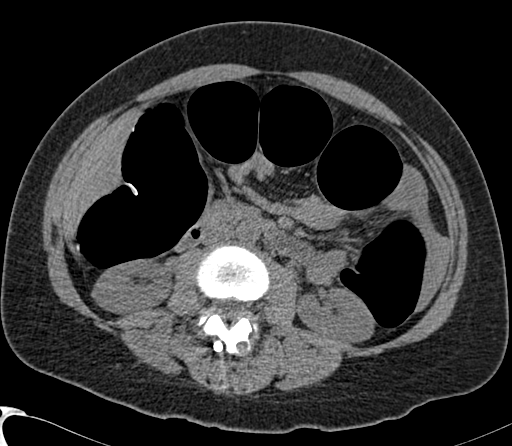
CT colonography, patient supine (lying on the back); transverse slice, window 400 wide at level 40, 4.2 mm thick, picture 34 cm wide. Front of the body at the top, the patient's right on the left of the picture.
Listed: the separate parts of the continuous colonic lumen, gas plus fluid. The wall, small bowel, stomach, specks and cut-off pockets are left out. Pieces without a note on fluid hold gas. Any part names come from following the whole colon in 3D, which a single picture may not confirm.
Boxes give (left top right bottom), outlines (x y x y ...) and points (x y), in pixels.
Height: about 7 cm above the iliac crests. Colon lumen: 5 pieces.
1. Loop of colon, on the patient's right: outline (146 114 184 130 205 178 205 198 195 220 169 247 154 255 102 266 82 250 79 232 87 213 103 198 121 187 126 187 134 197 139 195 138 188 125 179 123 162 136 127); 4.7 cm wide; gas, with bright residue at its wall.
2. Loop of colon, near the midline: (189 83 256 161); 4.3 cm wide.
3. Loop of colon, on the patient's left: (261 87 331 165); 4.5 cm wide.
4. Loop of colon, on the patient's left: (318 127 398 208); 5.0 cm wide.
5. Loop of colon, on the patient's left: outline (399 225 411 228 420 240 420 278 411 311 401 321 386 325 378 321 366 301 343 281 342 274 350 271 363 276 365 273 359 267 367 248); 3.8 cm wide.